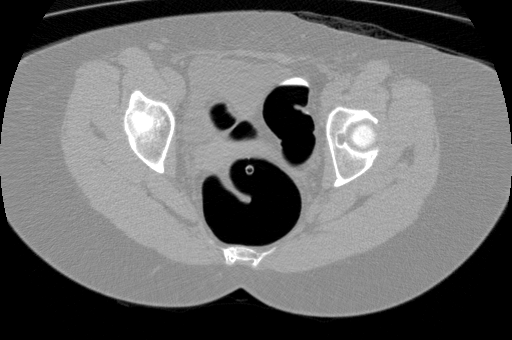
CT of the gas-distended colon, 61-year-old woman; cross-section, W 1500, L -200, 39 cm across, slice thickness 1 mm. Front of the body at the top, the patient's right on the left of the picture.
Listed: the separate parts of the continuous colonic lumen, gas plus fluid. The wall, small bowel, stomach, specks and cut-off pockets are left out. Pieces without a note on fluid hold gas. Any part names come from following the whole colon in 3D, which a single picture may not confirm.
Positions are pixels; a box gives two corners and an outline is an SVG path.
The fluid lies against the anterior wall of the bowel, so the patient is prone.
The slice lies about 11 cm below the top of the iliac crests. 4 separate pieces of colon lumen.
Rectum near the sigmoid colon, across the midline, at x1=203 y1=159 x2=300 y2=244: 3.8 cm wide. Sigmoid colon, near the midline, at outline M218 105H223L224 112L234 120L230 126L221 128L213 119L214 117L211 112Z: 1.2 cm wide. Sigmoid colon, near the midline, at x1=231 y1=122 x2=253 y2=138: 1.1 cm wide. Sigmoid colon, on the patient's left, at x1=263 y1=78 x2=314 y2=163: 2.6 cm wide, about 5% fluid, contrast-tagged, about 850 HU, up to 8 mm deep, fluid at x1=280 y1=78 x2=306 y2=87.
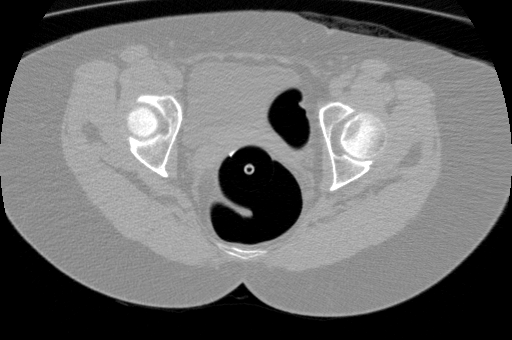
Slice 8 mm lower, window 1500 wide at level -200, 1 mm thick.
The open lumen of the colon shows in 2 places.
Rectum near the sigmoid colon, near the midline, at x1=211 y1=147 x2=301 y2=243: 4.2 cm wide. Sigmoid colon, on the patient's left, at x1=269 y1=90 x2=308 y2=146: 2.6 cm wide.
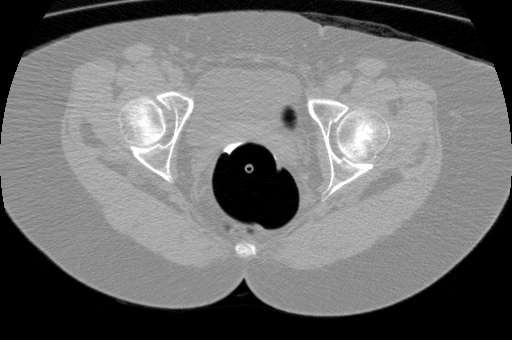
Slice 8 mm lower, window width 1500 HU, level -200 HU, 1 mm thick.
One piece of colon lumen.
Rectum, near the midline, at x1=213 y1=143 x2=298 y2=228: 5.1 cm wide, gas, with bright residue at its wall.